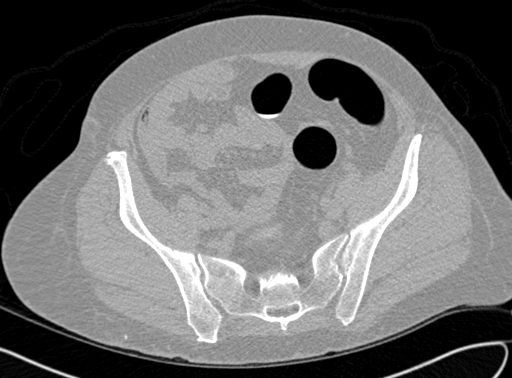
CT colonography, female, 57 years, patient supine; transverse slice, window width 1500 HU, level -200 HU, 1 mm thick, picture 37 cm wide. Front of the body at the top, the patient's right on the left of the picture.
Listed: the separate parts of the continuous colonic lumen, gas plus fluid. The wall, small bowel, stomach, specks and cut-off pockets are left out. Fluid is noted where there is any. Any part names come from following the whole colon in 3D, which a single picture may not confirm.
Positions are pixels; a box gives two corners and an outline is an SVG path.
Height: about 6 cm below the top of the iliac crests. Colon lumen: 3 pieces.
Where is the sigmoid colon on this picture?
Near the midline, x1=252 y1=74 x2=290 y2=118, 2.5 cm wide, about 5% fluid, tagged (870 HU), up to 4 mm deep, fluid at x1=261 y1=114 x2=275 y2=118; on the patient's left, x1=293 y1=127 x2=335 y2=168, 2.9 cm wide; sigmoid colon near the descending colon, on the patient's left, outline M325 59L353 65L372 80L383 100V114L379 121L364 123L351 115L337 96L325 99L312 89L309 82L310 70Z, 2.8 cm wide.
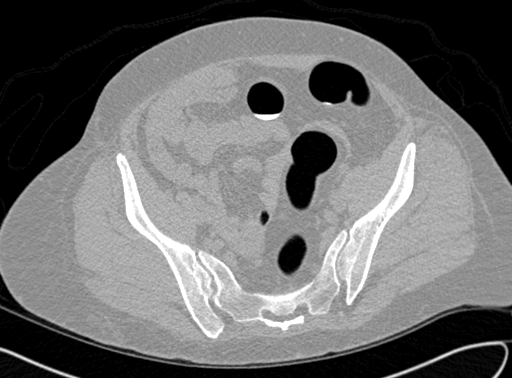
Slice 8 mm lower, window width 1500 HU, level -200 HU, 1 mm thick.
4 separate pieces of colon lumen.
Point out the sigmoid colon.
Near the midline, x1=248 y1=83 x2=282 y2=119, 2.4 cm wide, 15% of it is fluid, contrast-tagged, about 940 HU, up to 6 mm deep, fluid at x1=254 y1=112 x2=279 y2=119; sigmoid colon near the rectum, on the patient's left, x1=279 y1=237 x2=305 y2=272, 1.6 cm wide; on the patient's left, outline M305 132L326 135L334 143L336 152L332 163L314 177L313 190L307 204L304 207H297L290 198L286 181L291 166L295 163L292 146Z, 3.0 cm wide; on the patient's left, x1=309 y1=62 x2=368 y2=103, 2.8 cm wide.
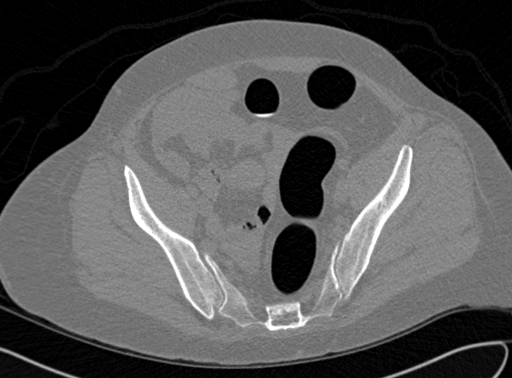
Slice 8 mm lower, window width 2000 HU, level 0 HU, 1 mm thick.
4 separate pieces of colon lumen.
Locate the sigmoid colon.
Near the midline, x1=245 y1=79 x2=278 y2=117, 2.3 cm wide, 10% of it is fluid, tagged (600 HU), up to 4 mm deep, fluid at x1=253 y1=112 x2=273 y2=117; sigmoid colon near the rectum, on the patient's left, x1=272 y1=224 x2=315 y2=292, 3.0 cm wide; on the patient's left, x1=280 y1=136 x2=334 y2=216, 3.0 cm wide; on the patient's left, x1=308 y1=66 x2=354 y2=108, 3.0 cm wide.